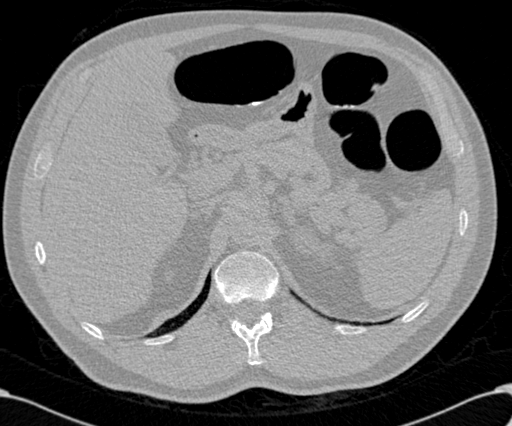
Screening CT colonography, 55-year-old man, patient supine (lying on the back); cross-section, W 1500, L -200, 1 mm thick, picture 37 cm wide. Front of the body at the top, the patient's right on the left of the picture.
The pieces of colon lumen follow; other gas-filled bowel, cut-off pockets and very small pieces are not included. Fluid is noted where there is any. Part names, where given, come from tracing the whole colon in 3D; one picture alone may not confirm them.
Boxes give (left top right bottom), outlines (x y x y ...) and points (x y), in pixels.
The slice lies about 13 cm above the iliac crests. The open lumen of the colon shows in 4 places.
1. Transverse colon, near the midline: (175 41 293 109); 4.3 cm wide; under 5% fluid, tagged bright, near 440 HU, up to 4 mm deep, fluid at (248 100 262 105).
2. Transverse colon, on the patient's left: (322 53 386 104); 3.6 cm wide.
3. Left colic (splenic) flexure running into the transverse colon, on the patient's left: (330 110 384 170); 2.4 cm wide.
4. Descending colon near the left colic (splenic) flexure, on the patient's left: (386 110 440 170); 3.7 cm wide.